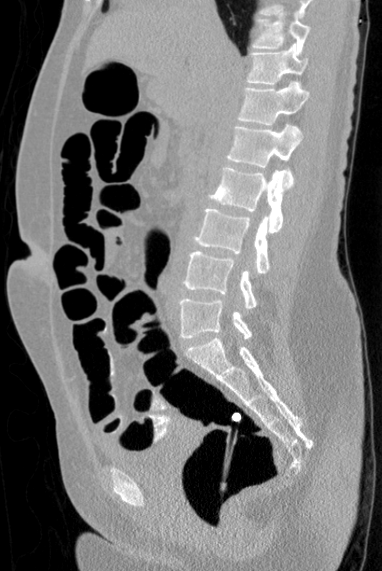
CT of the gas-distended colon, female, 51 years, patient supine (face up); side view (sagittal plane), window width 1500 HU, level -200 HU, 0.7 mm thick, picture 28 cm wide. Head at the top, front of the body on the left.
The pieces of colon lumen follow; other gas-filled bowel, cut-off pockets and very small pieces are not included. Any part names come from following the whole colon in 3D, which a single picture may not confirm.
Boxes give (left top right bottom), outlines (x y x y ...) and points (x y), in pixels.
The plane lies in the midline. The open lumen of the colon shows in 4 places.
1. Transverse colon: (83 64 137 115); 3.5 cm wide; no fluid.
2. Sigmoid colon: outline (136 291 144 293 151 301 155 310 153 313 146 310 139 318 129 323 127 328 135 333 134 338 130 342 121 343 117 341 115 335 113 310 116 303 123 297); 1.9 cm wide; no fluid.
3. Stretch from the rectum to the sigmoid colon: outline (154 329 166 336 166 348 174 354 172 376 185 370 200 378 253 421 259 429 252 431 252 435 267 438 274 475 261 483 238 488 223 501 238 428 233 431 228 423 213 420 204 425 200 418 185 415 165 398 161 392 163 381 151 383 144 365 161 350 144 352 139 344 146 332); 3.0 cm wide; gas, with bright residue at its wall.
4. Rectum: outline (215 430 226 433 218 484 221 501 215 511 218 517 215 525 201 517 194 509 183 482 185 464 204 442 204 437); 2.8 cm wide; gas-filled, no fluid.